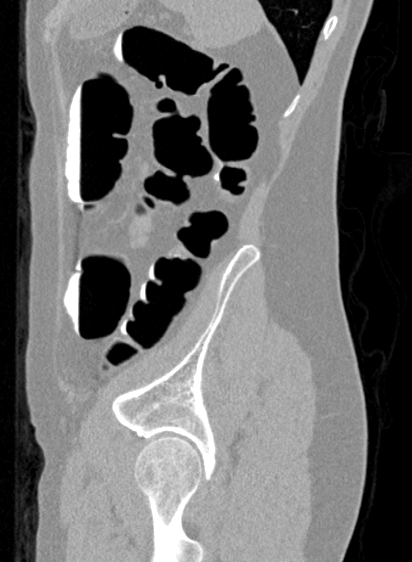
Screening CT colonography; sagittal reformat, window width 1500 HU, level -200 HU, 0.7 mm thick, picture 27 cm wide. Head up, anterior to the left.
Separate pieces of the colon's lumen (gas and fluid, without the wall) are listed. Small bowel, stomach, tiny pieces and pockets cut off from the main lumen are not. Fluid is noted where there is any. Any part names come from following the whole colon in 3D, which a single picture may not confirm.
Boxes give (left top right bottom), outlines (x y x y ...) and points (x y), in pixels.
The fluid lies against the anterior wall of the bowel, so the patient is prone (face down).
The plane lies 9 cm left of the midline. Colon lumen: 10 pieces.
| Part | Place | Width | Content |
| --- | --- | --- | --- |
| transverse colon | (65 74 132 202) | 3.7 cm | 25% of it is fluid, contrast-tagged, about 910 HU, up to 12 mm deep, fluid at (65 85 83 202) |
| transverse colon | (65 257 129 338) | 4.0 cm | fluid fills about 15%, tagged (850 HU), up to 12 mm deep, fluid at (65 264 83 331) |
| junction of the sigmoid and descending colon | outline (119 343 129 345 130 347 136 350 136 352 131 354 128 358 123 359 121 362 113 364 107 358 107 355 114 345) | 1.1 cm | gas |
| splenic flexure | outline (134 27 153 29 200 52 212 61 212 71 221 64 228 66 209 81 201 83 192 94 169 87 163 73 157 75 161 83 158 88 155 81 115 54 119 34) | 2.9 cm | fluid fills about 5%, tagged (770 HU), up to 7 mm deep, fluid at (114 33 124 60) |
| junction of the sigmoid and descending colon | outline (160 258 190 259 199 266 200 273 196 285 182 294 184 302 178 312 171 316 162 335 151 346 143 347 129 334 127 324 135 320 133 308 139 300 144 304 150 302 146 293 148 282 162 285 163 281 155 275 155 265) | 2.2 cm | gas, with bright residue at its wall |
| transverse colon near the splenic flexure | outline (175 114 182 118 198 118 199 127 195 134 200 137 199 144 209 153 212 163 206 173 181 176 188 197 178 203 157 197 145 189 145 180 156 172 171 178 177 175 158 161 153 135 157 120) | 2.9 cm | gas |
| transverse colon near the splenic flexure | (158 99 175 111) | 0.8 cm | gas |
| descending colon | outline (214 210 224 215 227 223 226 230 209 242 209 250 205 257 196 256 179 239 178 231 192 224 190 218 194 213 207 213) | 1.8 cm | gas |
| descending colon | (208 68 257 160) | 2.9 cm | gas |
| descending colon | (220 167 245 194) | 1.2 cm | gas |